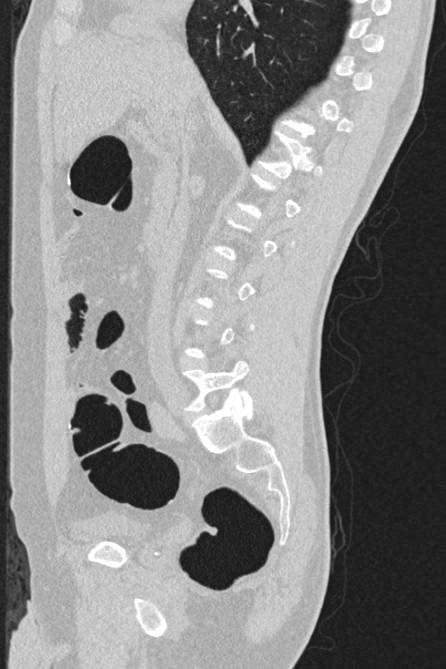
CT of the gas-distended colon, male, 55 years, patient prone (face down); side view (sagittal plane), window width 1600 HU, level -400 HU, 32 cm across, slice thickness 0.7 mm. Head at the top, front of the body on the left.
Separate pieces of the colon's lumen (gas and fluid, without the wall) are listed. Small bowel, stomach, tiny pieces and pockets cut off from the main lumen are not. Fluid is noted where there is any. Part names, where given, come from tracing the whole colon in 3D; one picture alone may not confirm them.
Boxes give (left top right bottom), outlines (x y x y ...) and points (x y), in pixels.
The plane lies 2 cm right of the midline. Colon lumen: 4 pieces.
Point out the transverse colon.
(70 136 131 209), 3.8 cm wide.
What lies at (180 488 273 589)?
Rectum, 3.9 cm wide.
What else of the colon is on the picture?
Sigmoid colon, (71 394 121 455), 2.9 cm wide.
Sigmoid colon near the rectum, (81 443 178 509), 4.2 cm wide.